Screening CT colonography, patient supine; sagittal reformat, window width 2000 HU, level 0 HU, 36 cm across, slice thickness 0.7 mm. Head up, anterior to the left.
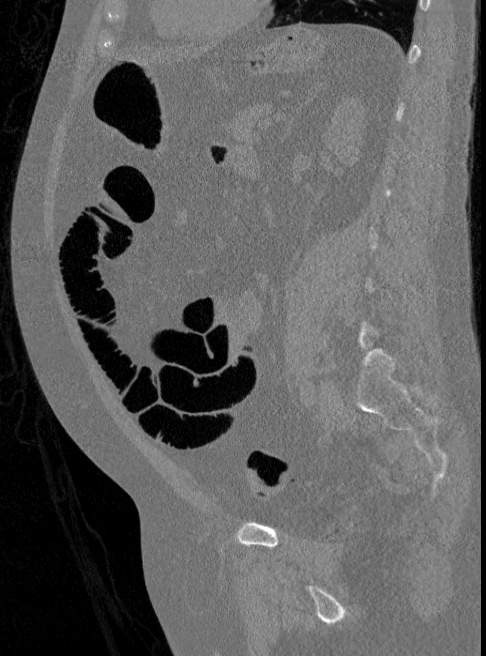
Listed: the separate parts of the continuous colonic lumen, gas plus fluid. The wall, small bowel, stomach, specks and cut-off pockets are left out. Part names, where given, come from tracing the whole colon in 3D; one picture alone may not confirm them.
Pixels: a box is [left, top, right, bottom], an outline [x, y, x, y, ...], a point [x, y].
The plane lies 4 cm left of the midline. The open lumen of the colon shows in 2 places.
1. Loop of colon: [104, 166, 153, 222]; 2.7 cm wide; gas only.
2. Loop of colon: outline [254, 452, 259, 452, 263, 455, 272, 458, 273, 457, 285, 463, 285, 469, 278, 474, 276, 483, 271, 485, 268, 484, 259, 475, 257, 471, 258, 469, 255, 466, 249, 467, 248, 460]; 1.7 cm wide; no fluid.